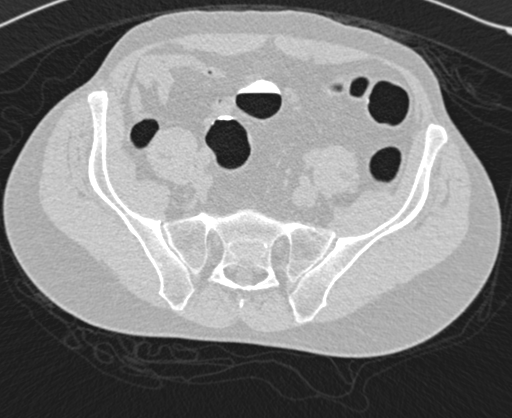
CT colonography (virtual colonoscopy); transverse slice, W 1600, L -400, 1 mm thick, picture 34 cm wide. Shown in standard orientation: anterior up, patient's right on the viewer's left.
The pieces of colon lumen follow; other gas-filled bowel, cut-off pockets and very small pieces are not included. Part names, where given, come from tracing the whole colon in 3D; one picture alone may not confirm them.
Pixels: a box is [left, top, right, bottom], an outline [x, y, x, y, ...], a point [x, y].
Position: prone (lying on the front), as the fluid layers on the front side.
Height: about 5 cm below the iliac crests. The open lumen of the colon shows in 5 places.
1. Sigmoid colon near the rectum, near the midline: [206, 120, 249, 167]; 2.4 cm wide; gas, with bright residue at its wall.
2. Sigmoid colon, near the midline: [236, 80, 280, 117]; 2.4 cm wide; fluid fills about 30%, tagged bright, near 1040 HU, up to 11 mm deep, fluid at [239, 80, 279, 95].
3. Sigmoid colon, on the patient's left: [351, 78, 367, 95]; 0.9 cm wide; gas-filled, no fluid.
4. Sigmoid colon, on the patient's left: [369, 82, 408, 124]; 2.5 cm wide; no fluid.
5. Sigmoid-descending junction, on the patient's left: [370, 147, 399, 180]; 1.8 cm wide; gas only.